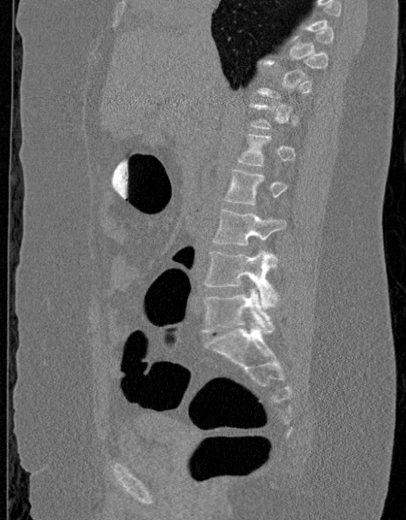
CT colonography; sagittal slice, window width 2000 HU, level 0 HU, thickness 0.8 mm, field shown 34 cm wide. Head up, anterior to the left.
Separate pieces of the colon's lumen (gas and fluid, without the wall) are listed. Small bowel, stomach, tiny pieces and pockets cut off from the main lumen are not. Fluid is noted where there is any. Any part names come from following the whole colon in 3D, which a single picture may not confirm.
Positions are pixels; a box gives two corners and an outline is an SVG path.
Patient prone (face down): fluid settles along the anterior wall.
The plane lies 2 cm right of the midline. Colon lumen: 5 pieces.
Loop of colon at x1=112 y1=154 x2=170 y2=213: 4.2 cm wide, 20% of it is fluid, tagged (840 HU), up to 15 mm deep, fluid at x1=112 y1=158 x2=129 y2=200. Loop of colon at outline M136 331H140L147 342L144 356L140 359L146 363L142 372L144 375L157 362L177 364L189 372L188 382L175 407L157 410L130 402L126 398L121 385L126 374L121 370V364L126 342Z: 3.4 cm wide. Loop of colon at x1=145 y1=269 x2=190 y2=325: 3.3 cm wide. Loop of colon at x1=189 y1=377 x2=266 y2=429: 3.9 cm wide. Loop of colon at x1=190 y1=437 x2=270 y2=480: 3.1 cm wide.